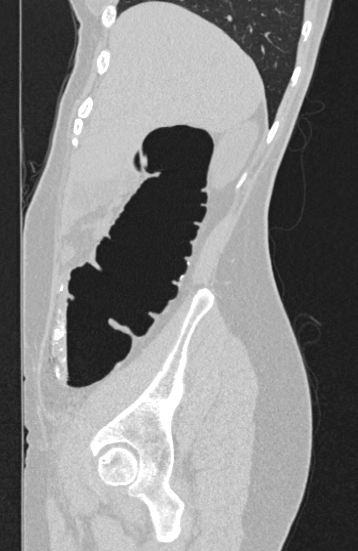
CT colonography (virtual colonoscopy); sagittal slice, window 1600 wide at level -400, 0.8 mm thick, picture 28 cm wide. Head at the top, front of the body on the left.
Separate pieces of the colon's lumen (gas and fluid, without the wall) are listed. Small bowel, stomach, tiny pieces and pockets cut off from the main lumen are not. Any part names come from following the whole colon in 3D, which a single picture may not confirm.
In pixels: boxes by their left, top, right and bottom edges, outlines as x,y pairs in turn, points as (x, y).
Patient prone (face down): fluid settles along the anterior wall.
The plane lies 8 cm right of the midline. Colon lumen: one piece.
1. Stretch from the right colic (hepatic) flexure to the cecum: outline (179,125,204,130,212,151,200,188,205,212,192,222,198,227,188,242,190,254,183,257,185,270,170,281,176,294,159,312,147,311,153,321,141,335,110,316,107,324,130,337,125,356,89,384,63,384,51,341,61,319,56,311,75,298,69,291,71,272,86,263,102,270,97,247,111,239,111,227,144,181,161,173,146,170,145,138); 6.0 cm wide; about 5% fluid, about 130 HU, up to 15 mm deep, fluid at (l=51, t=304, r=69, b=384).